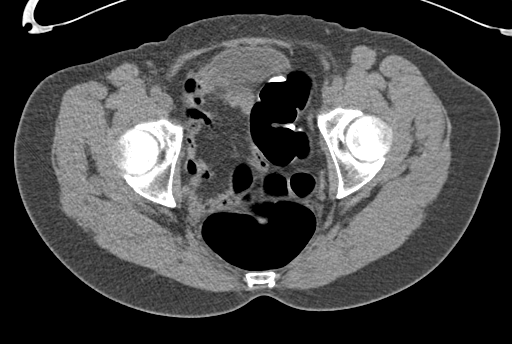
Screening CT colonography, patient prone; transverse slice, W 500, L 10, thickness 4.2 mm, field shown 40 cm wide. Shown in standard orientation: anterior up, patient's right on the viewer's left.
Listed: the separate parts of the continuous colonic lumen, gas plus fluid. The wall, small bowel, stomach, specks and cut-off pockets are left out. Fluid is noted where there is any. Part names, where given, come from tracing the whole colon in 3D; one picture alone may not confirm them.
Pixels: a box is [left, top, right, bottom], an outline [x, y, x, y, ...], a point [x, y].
Level: about 14 cm below the iliac crests. The open lumen of the colon shows in 5 places.
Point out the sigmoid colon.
Near the midline, [235, 169, 250, 189], 1.1 cm wide; near the midline, [251, 74, 307, 163], 2.6 cm wide, gas-filled; some tagged residue lies along the wall; near the midline, [268, 177, 285, 191], 1.1 cm wide; on the patient's left, [291, 175, 313, 194], 1.5 cm wide.
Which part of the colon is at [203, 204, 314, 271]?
Upper rectum or lowest sigmoid colon, 3.6 cm wide, a trace of fluid.